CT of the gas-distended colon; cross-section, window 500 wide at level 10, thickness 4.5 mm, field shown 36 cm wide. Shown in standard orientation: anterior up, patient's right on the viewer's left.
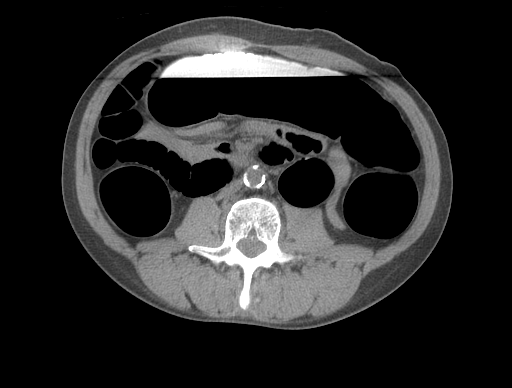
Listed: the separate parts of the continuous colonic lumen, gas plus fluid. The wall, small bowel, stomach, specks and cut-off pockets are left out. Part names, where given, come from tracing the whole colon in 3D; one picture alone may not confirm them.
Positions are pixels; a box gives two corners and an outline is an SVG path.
Patient prone (lying on the front): fluid settles along the front wall.
The slice lies about 5 cm above the iliac crests. The open lumen of the colon shows in 4 places.
1. Loop of colon, on the patient's right: x1=101 y1=168 x2=169 y2=235; 4.2 cm wide; no fluid.
2. Loop of colon, across the midline: outline M225 52L270 55L324 66L341 72L344 78L363 83L396 111L417 153L416 164L410 168L368 164L346 148L340 133L333 137L291 120L224 112L219 104L214 115L185 124H168L153 114L149 95L168 65L185 56Z; 4.5 cm wide; about 20% fluid, contrast-tagged, about 280 HU, up to 20 mm deep, fluid at x1=159 y1=52 x2=343 y2=80.
3. Loop of colon, on the patient's left: x1=279 y1=160 x2=332 y2=205; 3.0 cm wide; gas only.
4. Loop of colon, on the patient's left: x1=345 y1=175 x2=416 y2=236; 4.2 cm wide; no fluid.
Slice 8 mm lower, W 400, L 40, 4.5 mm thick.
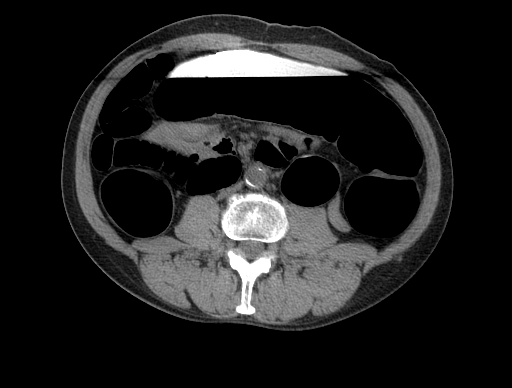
The open lumen of the colon shows in 4 places.
1. Loop of colon, on the patient's right: x1=103 y1=172 x2=170 y2=235; 3.9 cm wide; no fluid.
2. Loop of colon, across the midline: outline M235 49L327 66L369 86L389 101L407 123L420 153L415 172L395 173L378 166L362 169L341 151L340 133L330 140L290 123L215 108L210 113L182 118L161 112L157 103L159 93L177 65L198 56Z; 4.8 cm wide; fluid fills about 20%, contrast-tagged, about 300 HU, up to 22 mm deep, fluid at x1=168 y1=49 x2=347 y2=79.
3. Loop of colon, on the patient's left: x1=283 y1=158 x2=337 y2=204; 3.2 cm wide; gas-filled, no fluid.
4. Loop of colon, on the patient's left: x1=346 y1=178 x2=416 y2=234; 3.9 cm wide; gas only.
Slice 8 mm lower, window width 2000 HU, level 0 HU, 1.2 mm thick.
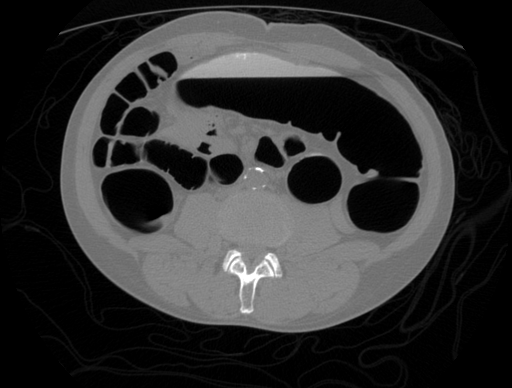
3 separate pieces of colon lumen.
1. Loop of colon, on the patient's right: x1=102 y1=170 x2=172 y2=231; 3.8 cm wide; gas-filled, no fluid.
2. Loop of colon, across the midline: outline M244 51L277 54L296 63L329 68L341 78L371 91L397 111L408 125L421 156L417 176L386 179L414 183L417 187L415 207L403 225L378 231L361 228L352 220L348 208L351 190L378 179L379 171L370 167L361 172L341 153L337 143L339 130L329 140L321 131H308L289 119L280 122L254 117L213 104L196 106L182 98L178 84L186 70L223 54Z; 4.6 cm wide; 15% of it is fluid, contrast-tagged, about 290 HU, up to 22 mm deep, fluid at x1=179 y1=51 x2=340 y2=81.
3. Loop of colon, on the patient's left: x1=288 y1=157 x2=340 y2=202; 3.2 cm wide; gas-filled, no fluid.